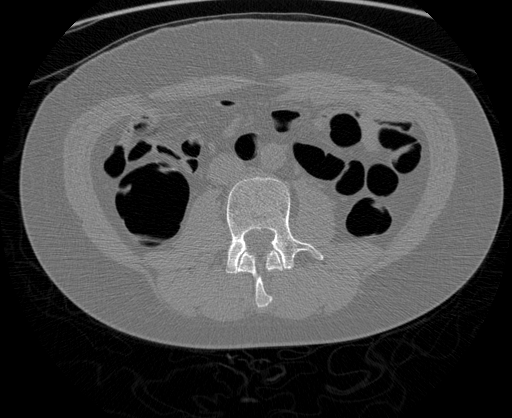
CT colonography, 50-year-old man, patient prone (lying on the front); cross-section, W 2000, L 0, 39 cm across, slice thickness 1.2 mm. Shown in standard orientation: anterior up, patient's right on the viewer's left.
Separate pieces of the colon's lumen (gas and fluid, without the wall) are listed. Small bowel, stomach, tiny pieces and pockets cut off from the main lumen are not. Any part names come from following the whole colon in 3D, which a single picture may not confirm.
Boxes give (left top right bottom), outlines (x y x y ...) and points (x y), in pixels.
Level: about 5 cm above the iliac crests. 2 separate pieces of colon lumen.
1. Loop of colon, on the patient's right: (116 163 188 238); 4.5 cm wide; filled with gas.
2. Loop of colon, on the patient's left: (346 198 390 235); 2.2 cm wide; gas only.
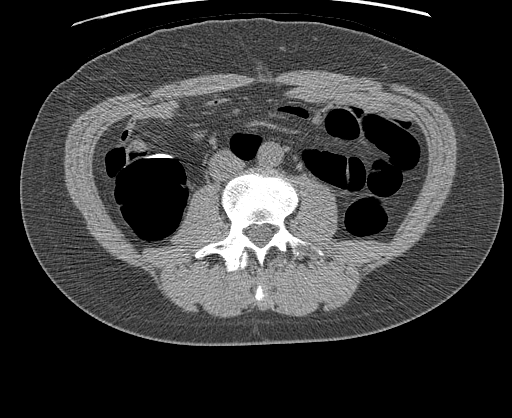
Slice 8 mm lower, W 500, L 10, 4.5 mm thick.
The open lumen of the colon shows in 2 places.
1. Loop of colon, on the patient's right: (115 159 186 236); 4.4 cm wide; gas-filled; some tagged residue lies along the wall.
2. Loop of colon, on the patient's left: (345 203 386 234); 2.4 cm wide; gas only.
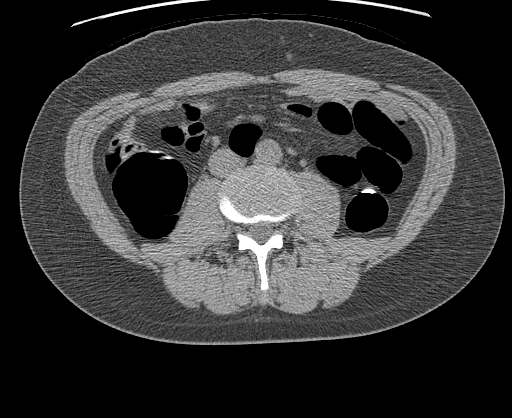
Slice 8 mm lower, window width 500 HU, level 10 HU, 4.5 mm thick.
The open lumen of the colon shows in 3 places.
1. Loop of colon, on the patient's right: (113 154 186 214); 3.6 cm wide; gas, with bright residue at its wall.
2. Loop of colon, on the patient's right: (134 216 175 236); 1.4 cm wide; filled with gas.
3. Loop of colon, on the patient's left: (347 194 387 230); 2.6 cm wide; gas-filled; some tagged residue lies along the wall.